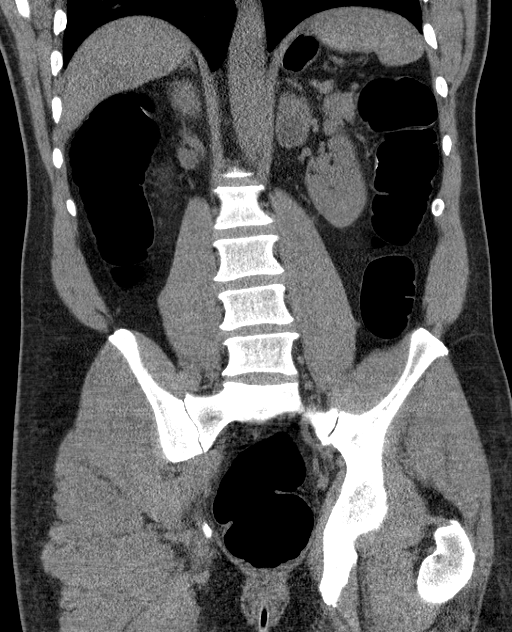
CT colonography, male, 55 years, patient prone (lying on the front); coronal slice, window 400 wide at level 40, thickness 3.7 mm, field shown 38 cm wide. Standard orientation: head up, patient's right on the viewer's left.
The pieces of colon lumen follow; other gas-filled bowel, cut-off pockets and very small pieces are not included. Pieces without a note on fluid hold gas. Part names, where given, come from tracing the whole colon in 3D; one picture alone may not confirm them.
Positions are pixels; a box gives two corners and an outline is an SVG path.
The open lumen of the colon shows in 7 places.
| Part | Side | Place | Width |
| --- | --- | --- | --- |
| right colic (hepatic) flexure running into the ascending colon | on the patient's right | x1=73 y1=95 x2=153 y2=262 | 5.4 cm |
| ascending colon | on the patient's right | x1=117 y1=268 x2=136 y2=281 | 1.0 cm |
| rectum near the sigmoid colon | near the midline | x1=215 y1=435 x2=311 y2=566 | 5.0 cm |
| descending colon near the splenic flexure | on the patient's left | outline M375 83L386 84L377 95V98L366 116L363 114L361 108L362 96L365 89Z | 1.0 cm |
| descending colon | on the patient's left | x1=362 y1=258 x2=413 y2=336 | 3.2 cm |
| descending colon | on the patient's left | x1=371 y1=79 x2=435 y2=129 | 3.1 cm |
| descending colon | on the patient's left | x1=374 y1=130 x2=436 y2=243 | 4.0 cm |